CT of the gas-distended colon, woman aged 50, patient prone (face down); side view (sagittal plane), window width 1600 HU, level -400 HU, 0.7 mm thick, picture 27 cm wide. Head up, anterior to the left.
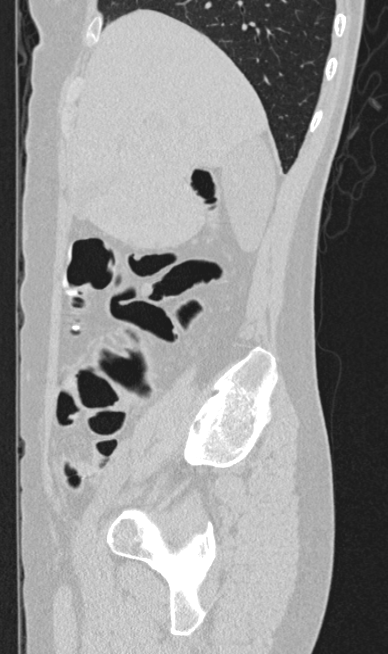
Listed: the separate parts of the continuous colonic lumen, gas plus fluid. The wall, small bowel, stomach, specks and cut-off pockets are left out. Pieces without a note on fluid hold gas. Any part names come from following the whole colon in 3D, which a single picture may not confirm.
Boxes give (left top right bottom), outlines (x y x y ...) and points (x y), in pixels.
The plane lies 7 cm right of the midline. Colon lumen: 4 pieces.
| Part | Place | Width | Content |
| --- | --- | --- | --- |
| transverse colon | (63 239 113 290) | 2.5 cm | fluid fills about 5%, contrast-tagged, about 240 HU, up to 8 mm deep, fluid at (63 278 74 290) |
| cecum | outline (80 371 89 371 98 378 106 381 117 399 114 400 112 404 104 406 85 405 80 396 78 376 74 376 73 385 66 378 67 374 74 373 75 375 78 375) | 2.1 cm | 5% of it is fluid, up to 8 mm deep, fluid at (66 373 76 385) |
| cecum | (89 412 124 433) | 1.5 cm | gas |
| cecum | outline (131 354 137 355 140 358 143 367 141 372 141 385 147 387 148 389 146 390 141 391 138 387 132 388 125 386 123 383 113 379 102 368 102 361 107 361 108 358 121 357 130 359 132 357) | 1.8 cm | gas |